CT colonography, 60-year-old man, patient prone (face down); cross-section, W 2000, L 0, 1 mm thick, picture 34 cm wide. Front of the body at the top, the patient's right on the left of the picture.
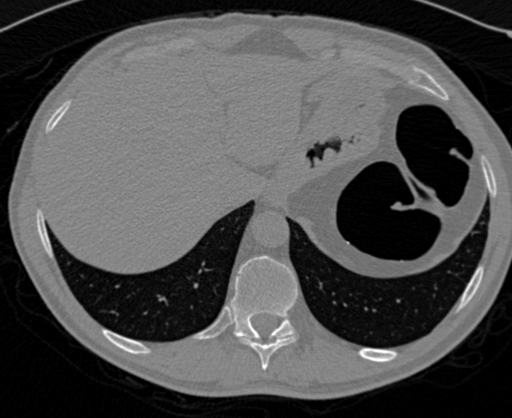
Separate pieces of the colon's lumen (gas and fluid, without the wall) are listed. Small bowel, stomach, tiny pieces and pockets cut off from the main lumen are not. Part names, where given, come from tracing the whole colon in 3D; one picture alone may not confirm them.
Positions are pixels; a box gives two corners and an outline is an SVG path.
The slice lies about 19 cm above the iliac crests. Colon lumen: 2 pieces.
1. Descending colon running into the left colic (splenic) flexure, on the patient's left: x1=337 y1=162 x2=439 y2=259; 3.6 cm wide; no fluid.
2. Left colic (splenic) flexure, on the patient's left: outline M424 105L444 112L471 147L469 158L456 147L448 150V154L462 161L468 170L462 193L452 205H446L434 188L415 176L397 143V125L402 112Z; 3.8 cm wide; filled with gas.